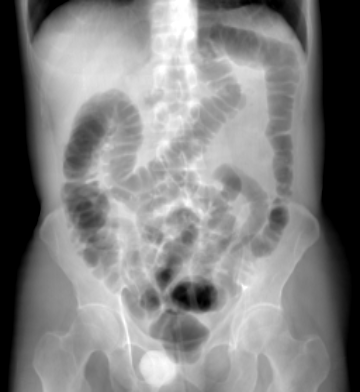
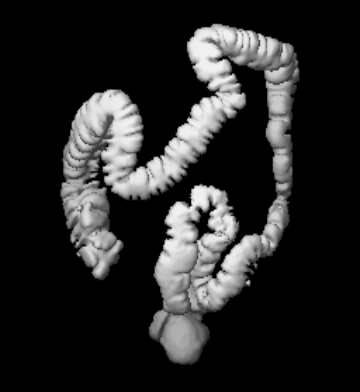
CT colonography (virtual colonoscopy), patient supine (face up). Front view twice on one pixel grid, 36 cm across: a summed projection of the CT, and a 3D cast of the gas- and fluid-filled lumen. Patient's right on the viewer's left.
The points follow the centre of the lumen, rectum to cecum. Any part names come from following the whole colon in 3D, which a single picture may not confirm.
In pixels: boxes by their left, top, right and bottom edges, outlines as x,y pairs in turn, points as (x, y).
Rectum: (185, 354) -> (183, 328) -> (178, 311) -> (191, 300).
Rectosigmoid region: (191, 300) -> (200, 291) -> (199, 302).
Sigmoid colon: (199, 302) -> (173, 303) -> (172, 281) -> (181, 249) -> (189, 214) -> (218, 201) -> (226, 237) -> (204, 260) -> (205, 292) -> (219, 295) -> (237, 262) -> (260, 249) -> (272, 241).
Junction of the sigmoid and descending colon: (272, 241) -> (281, 218) -> (278, 207) -> (283, 191).
Descending colon: (283, 191) -> (282, 161) -> (275, 129) -> (279, 94) -> (280, 75).
Splenic flexure: (280, 75) -> (268, 54) -> (237, 43).
Transverse colon: (237, 43) -> (202, 43) -> (217, 76) -> (224, 105) -> (198, 132) -> (176, 162) -> (144, 185) -> (117, 170) -> (125, 134).
Right colic (hepatic) flexure: (125, 134) -> (108, 111) -> (90, 129).
Ascending colon: (90, 129) -> (82, 151) -> (77, 172) -> (78, 191).
Upper cecum or lowest ascending colon: (78, 191) -> (86, 216).
Cecum: (86, 216) -> (97, 244).
Centerline length 154 cm. Lumen volume: 950 mL gas, under 10 mL fluid. Widest in the splenic flexure, 3.0 cm. The splenic flexure is 14 cm and the hepatic flexure 8 cm above the iliac crests.